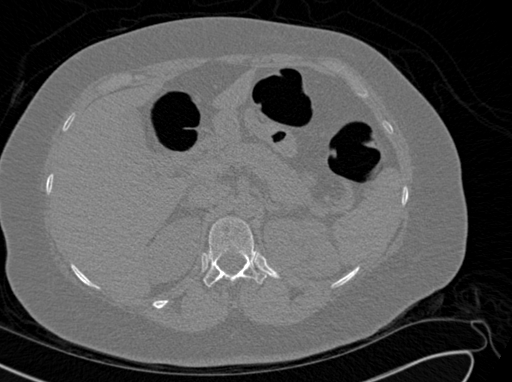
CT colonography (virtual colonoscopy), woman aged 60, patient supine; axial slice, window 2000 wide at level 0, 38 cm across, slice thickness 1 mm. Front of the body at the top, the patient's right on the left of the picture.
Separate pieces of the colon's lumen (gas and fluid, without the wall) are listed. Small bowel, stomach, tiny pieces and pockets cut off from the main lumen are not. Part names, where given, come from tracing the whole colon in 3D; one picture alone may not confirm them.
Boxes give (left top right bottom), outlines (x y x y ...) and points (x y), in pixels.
The slice lies about 12 cm above the iliac crests. Colon lumen: 3 pieces.
| Part | Side | Place | Width | Content |
| --- | --- | --- | --- | --- |
| right colic (hepatic) flexure | on the patient's right | (152 92 199 150) | 2.7 cm | gas-filled, no fluid |
| transverse colon near the left colic (splenic) flexure | on the patient's left | (253 69 311 125) | 3.1 cm | no fluid |
| descending colon near the left colic (splenic) flexure | on the patient's left | (328 122 379 181) | 2.6 cm | gas only |